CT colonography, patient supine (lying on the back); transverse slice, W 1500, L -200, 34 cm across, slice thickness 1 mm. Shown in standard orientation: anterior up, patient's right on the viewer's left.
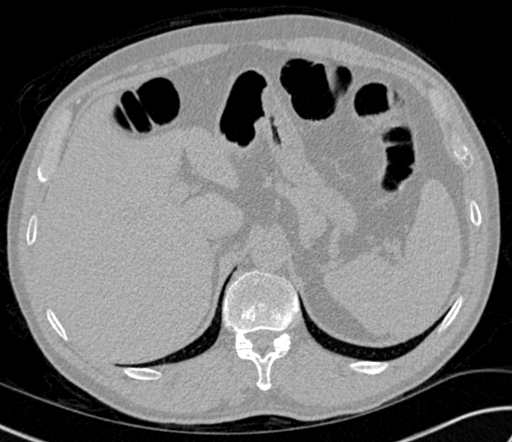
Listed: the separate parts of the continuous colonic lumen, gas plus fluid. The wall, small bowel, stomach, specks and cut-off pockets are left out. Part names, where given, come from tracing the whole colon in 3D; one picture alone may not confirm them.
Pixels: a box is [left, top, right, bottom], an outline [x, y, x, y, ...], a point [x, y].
Level: about 16 cm above the iliac crests. The open lumen of the colon shows in 6 places.
| Part | Side | Place | Width | Content |
| --- | --- | --- | --- | --- |
| hepatic flexure | on the patient's right | [115, 107, 129, 128] | 0.5 cm | filled with gas |
| hepatic flexure | on the patient's right | outline [157, 78, 168, 80, 175, 90, 178, 98, 177, 113, 167, 122, 160, 124, 147, 112, 145, 115, 149, 129, 140, 131, 128, 116, 121, 99, 128, 91, 139, 102, 140, 97, 137, 91, 143, 84] | 2.4 cm | gas only |
| transverse colon | on the patient's left | [281, 59, 334, 119] | 2.6 cm | filled with gas |
| transverse colon | on the patient's left | [337, 67, 350, 89] | 0.8 cm | gas only |
| left colic (splenic) flexure | on the patient's left | [355, 84, 387, 114] | 1.9 cm | gas only |
| left colic (splenic) flexure | on the patient's left | outline [396, 128, 402, 128, 409, 133, 410, 139, 405, 143, 411, 144, 413, 161, 408, 165, 411, 171, 397, 182, 394, 188, 390, 189, 384, 184, 386, 174, 388, 173, 387, 167, 390, 163, 386, 150, 390, 147, 401, 146, 405, 143, 404, 140, 397, 141, 389, 139, 389, 132, 392, 130, 394, 131] | 1.5 cm | gas-filled, no fluid |
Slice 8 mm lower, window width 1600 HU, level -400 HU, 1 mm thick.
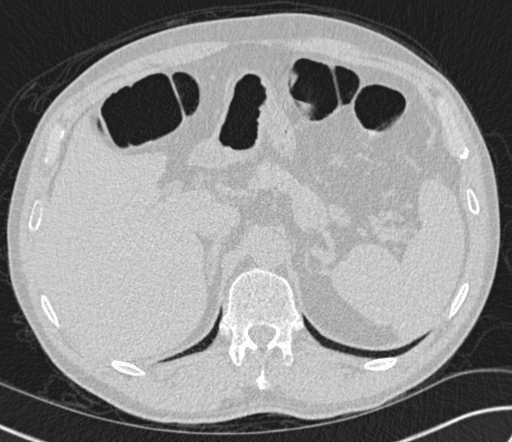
The open lumen of the colon shows in 5 places.
| Part | Side | Place | Width | Content |
| --- | --- | --- | --- | --- |
| hepatic flexure | on the patient's right | [102, 74, 181, 146] | 3.8 cm | gas-filled, no fluid |
| hepatic flexure | on the patient's right | outline [175, 73, 184, 73, 188, 75, 197, 86, 197, 104, 194, 110, 188, 114, 186, 114, 181, 100, 182, 97, 179, 94, 177, 86, 173, 79, 173, 75] | 1.3 cm | gas-filled, no fluid |
| transverse colon | on the patient's left | outline [300, 59, 325, 65, 331, 73, 337, 103, 322, 118, 312, 118, 316, 108, 314, 104, 297, 99, 291, 93, 299, 76, 294, 70, 294, 65] | 2.4 cm | no fluid |
| transverse colon | on the patient's left | outline [337, 66, 351, 71, 358, 79, 357, 87, 347, 103, 343, 103, 340, 95, 337, 76, 335, 73, 335, 68] | 1.3 cm | no fluid |
| descending colon near the left colic (splenic) flexure | on the patient's left | [355, 85, 404, 129] | 2.6 cm | no fluid |
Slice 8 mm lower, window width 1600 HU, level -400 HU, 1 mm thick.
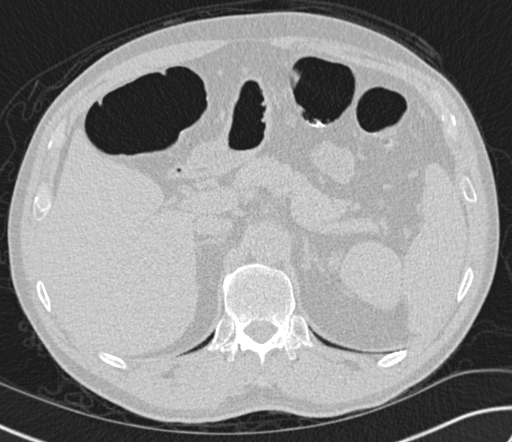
Colon lumen: 3 pieces.
| Part | Side | Place | Width | Content |
| --- | --- | --- | --- | --- |
| hepatic flexure | on the patient's right | [85, 67, 206, 154] | 4.8 cm | no fluid |
| transverse colon | on the patient's left | [294, 57, 353, 122] | 3.6 cm | gas, with bright residue at its wall |
| descending colon near the left colic (splenic) flexure | on the patient's left | [357, 88, 405, 131] | 2.6 cm | gas only |